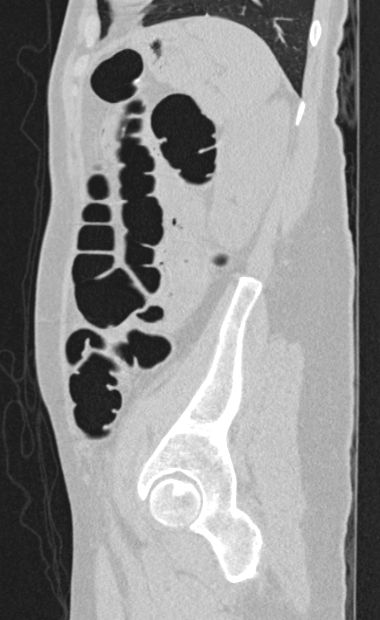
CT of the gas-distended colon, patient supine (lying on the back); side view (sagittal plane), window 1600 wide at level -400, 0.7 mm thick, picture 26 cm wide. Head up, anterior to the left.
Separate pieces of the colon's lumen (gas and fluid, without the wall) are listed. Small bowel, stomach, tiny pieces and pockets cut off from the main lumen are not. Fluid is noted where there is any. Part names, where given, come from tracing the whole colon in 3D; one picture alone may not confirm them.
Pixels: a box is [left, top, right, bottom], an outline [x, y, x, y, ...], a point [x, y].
The plane lies 8 cm left of the midline. The open lumen of the colon shows in 11 places.
Sigmoid colon at [70, 353, 120, 437]: 2.4 cm wide. Transverse colon at [72, 254, 144, 327]: 3.1 cm wide. Transverse colon at [78, 226, 113, 249]: 1.6 cm wide. Transverse colon at [83, 204, 109, 221]: 1.2 cm wide. Transverse colon at [88, 175, 107, 199]: 1.2 cm wide. Splenic flexure at [91, 49, 142, 102]: 2.6 cm wide. Transverse colon near the splenic flexure at outline [126, 136, 137, 139, 137, 144, 146, 149, 153, 163, 151, 170, 142, 173, 153, 178, 152, 190, 145, 196, 154, 198, 161, 209, 162, 234, 154, 245, 140, 243, 152, 250, 151, 262, 141, 266, 155, 268, 159, 274, 153, 291, 144, 286, 126, 261, 129, 229, 123, 219, 123, 206, 128, 200, 122, 197, 120, 179, 126, 164, 119, 155, 121, 140]: 2.6 cm wide. Junction of the sigmoid and descending colon at [119, 331, 169, 366]: 1.9 cm wide. Splenic flexure at [126, 119, 139, 134]: 0.8 cm wide. Splenic flexure at [128, 102, 141, 112]: 0.7 cm wide. Descending colon at [151, 94, 215, 183]: 3.1 cm wide.